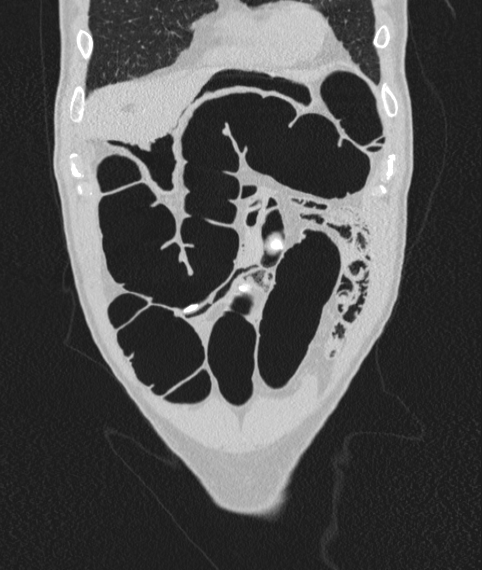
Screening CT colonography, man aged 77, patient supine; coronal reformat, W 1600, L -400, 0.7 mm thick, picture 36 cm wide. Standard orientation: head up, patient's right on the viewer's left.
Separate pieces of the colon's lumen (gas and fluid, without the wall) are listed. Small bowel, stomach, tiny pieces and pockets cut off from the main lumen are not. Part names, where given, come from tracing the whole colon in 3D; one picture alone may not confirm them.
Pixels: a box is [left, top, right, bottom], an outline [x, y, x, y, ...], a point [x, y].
Colon lumen: 8 pieces.
1. Hepatic flexure, on the patient's right: [97, 155, 140, 191]; 2.3 cm wide; gas-filled, no fluid.
2. Transverse colon, across the midline: outline [246, 93, 288, 102, 295, 111, 289, 128, 306, 114, 325, 117, 336, 130, 338, 148, 344, 139, 367, 156, 363, 185, 341, 197, 291, 188, 248, 164, 247, 145, 240, 150, 225, 121, 221, 134, 229, 138, 238, 166, 221, 171, 238, 182, 236, 197, 229, 199, 235, 213, 231, 222, 203, 219, 237, 234, 231, 271, 204, 299, 183, 307, 126, 289, 107, 265, 101, 199, 146, 185, 155, 197, 149, 206, 163, 205, 174, 219, 174, 234, 159, 249, 174, 242, 177, 261, 192, 276, 185, 248, 195, 246, 181, 235, 183, 221, 192, 216, 185, 209, 190, 190, 184, 183, 188, 161, 182, 137, 205, 101]; 4.9 cm wide; gas, with bright residue at its wall.
3. Cecum-ascending junction, on the patient's right: outline [122, 294, 132, 294, 142, 298, 146, 304, 137, 309, 134, 314, 125, 322, 120, 324, 118, 327, 114, 327, 110, 320, 108, 309, 110, 304]; 1.8 cm wide; gas-filled, no fluid.
4. Cecum, on the patient's right: outline [151, 306, 170, 310, 174, 317, 190, 325, 200, 340, 204, 357, 194, 371, 159, 394, 152, 390, 153, 383, 147, 385, 138, 378, 130, 360, 135, 352, 125, 355, 117, 335]; 4.8 cm wide; gas only.
5. Cecum, on the patient's right: outline [203, 370, 207, 373, 210, 381, 209, 391, 204, 398, 194, 402, 174, 402, 165, 398, 167, 395]; 1.8 cm wide; gas only.
6. Sigmoid colon, near the midline: [208, 297, 255, 404]; 3.4 cm wide; gas only.
7. Sigmoid colon, on the patient's left: outline [305, 231, 324, 234, 336, 247, 338, 273, 303, 357, 286, 382, 273, 387, 262, 377, 258, 365, 260, 322, 277, 283, 277, 267, 285, 253, 306, 238]; 4.3 cm wide; gas-filled, no fluid.
8. Transverse colon near the splenic flexure, on the patient's left: outline [335, 72, 356, 75, 367, 85, 374, 98, 381, 134, 367, 143, 361, 144, 346, 133, 340, 123, 342, 120, 336, 118, 322, 97, 323, 82]; 3.3 cm wide; no fluid.